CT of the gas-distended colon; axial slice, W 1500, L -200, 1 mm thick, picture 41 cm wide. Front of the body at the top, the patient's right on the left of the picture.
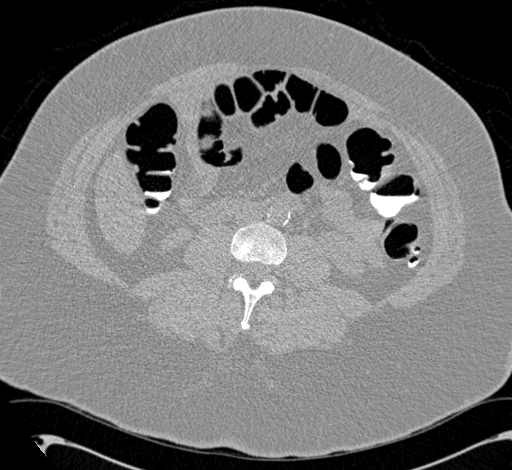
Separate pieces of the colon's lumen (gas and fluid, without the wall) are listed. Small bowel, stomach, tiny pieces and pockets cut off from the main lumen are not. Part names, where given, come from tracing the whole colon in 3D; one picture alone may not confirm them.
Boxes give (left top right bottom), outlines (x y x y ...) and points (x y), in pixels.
Patient supine (lying on the back): fluid settles along the back wall.
Height: about 4 cm above the top of the iliac crests. Colon lumen: 7 pieces.
| Part | Side | Place | Width | Content |
| --- | --- | --- | --- | --- |
| colonic loop | on the patient's right | outline (158 104 167 105 176 119 175 132 171 137 174 143 168 142 155 150 158 153 171 153 174 166 171 169 148 169 144 172 146 176 169 178 171 191 160 200 140 185 137 174 140 171 139 165 128 158 127 151 139 152 141 146 128 143 126 135 131 124 139 127 139 119) | 2.8 cm | 5% of it is fluid, tagged (1020 HU), up to 10 mm deep, fluid at (148 188 171 200) |
| colonic loop | on the patient's right | (146 199 159 213) | 1.0 cm | about 50% fluid, contrast-tagged, about 690 HU, up to 7 mm deep, fluid at (146 205 159 213) |
| colonic loop | on the patient's right | (215 85 234 114) | 1.3 cm | filled with gas |
| colonic loop | near the midline | (234 78 260 111) | 1.8 cm | filled with gas |
| colonic loop | on the patient's left | outline (364 128 371 129 381 139 389 141 389 147 379 153 381 157 393 156 391 162 380 167 379 176 369 188 361 187 361 184 371 176 369 174 367 173 361 178 352 176 355 163 350 159 347 147 349 137 354 132) | 2.7 cm | about 10% fluid, contrast-tagged, about 900 HU, up to 9 mm deep, fluid at (352 171 366 178) and (361 178 375 188) |
| colonic loop | on the patient's left | outline (401 175 411 178 412 187 415 191 418 190 418 193 414 200 409 201 393 214 385 215 372 204 371 195 382 187 384 188 386 184) | 2.2 cm | 60% of it is fluid, tagged (930 HU), up to 21 mm deep, fluid at (371 190 416 215) |
| colonic loop | on the patient's left | (385 224 416 257) | 1.5 cm | gas only |